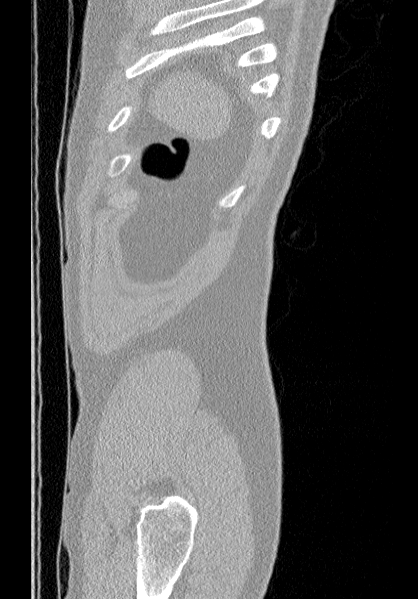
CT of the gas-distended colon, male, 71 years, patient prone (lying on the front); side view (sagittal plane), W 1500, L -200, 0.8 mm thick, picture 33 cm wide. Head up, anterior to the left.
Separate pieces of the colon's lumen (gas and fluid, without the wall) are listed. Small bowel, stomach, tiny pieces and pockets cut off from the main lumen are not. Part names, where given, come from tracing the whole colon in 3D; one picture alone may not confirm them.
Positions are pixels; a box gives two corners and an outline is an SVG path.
The plane lies 13 cm left of the midline. Colon lumen: one piece.
| Part | Place | Width | Content |
| --- | --- | --- | --- |
| descending colon | x1=142 y1=138 x2=188 y2=178 | 2.3 cm | no fluid |